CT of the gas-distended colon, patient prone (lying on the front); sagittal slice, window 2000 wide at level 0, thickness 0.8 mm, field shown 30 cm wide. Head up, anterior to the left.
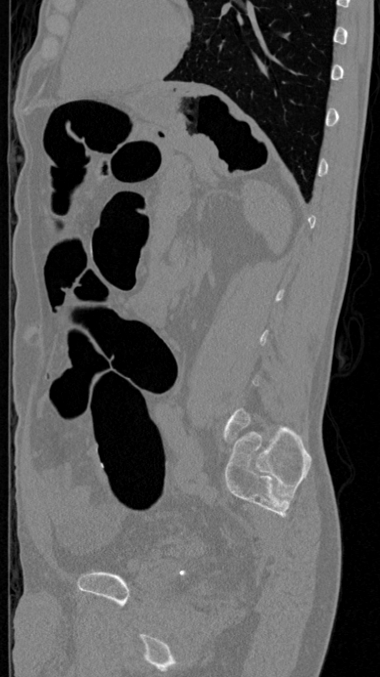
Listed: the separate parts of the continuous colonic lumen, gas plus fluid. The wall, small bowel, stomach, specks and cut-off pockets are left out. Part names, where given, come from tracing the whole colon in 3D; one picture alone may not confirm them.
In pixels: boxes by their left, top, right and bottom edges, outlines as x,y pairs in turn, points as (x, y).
The plane lies 4 cm left of the midline. 3 separate pieces of colon lumen.
1. Loop of colon: outline (99,307,111,309,122,320,144,324,162,340,176,365,175,379,167,389,155,392,143,388,119,372,112,365,115,355,112,353,109,357,89,329,74,320,75,310); 3.9 cm wide; gas-filled, no fluid.
2. Loop of colon: (l=91, t=371, r=164, b=509); 4.9 cm wide; gas only.
3. Loop of colon: (l=93, t=192, r=148, b=289); 3.7 cm wide; filled with gas.